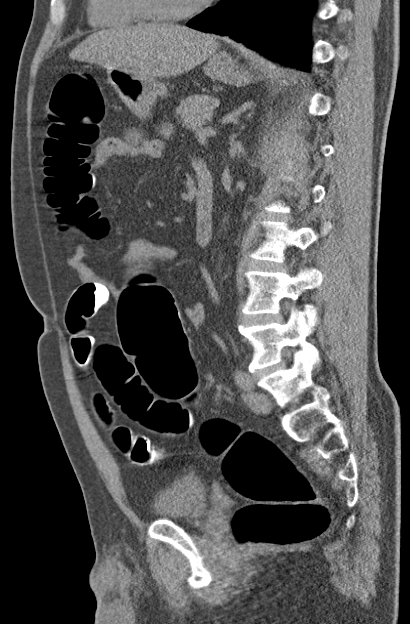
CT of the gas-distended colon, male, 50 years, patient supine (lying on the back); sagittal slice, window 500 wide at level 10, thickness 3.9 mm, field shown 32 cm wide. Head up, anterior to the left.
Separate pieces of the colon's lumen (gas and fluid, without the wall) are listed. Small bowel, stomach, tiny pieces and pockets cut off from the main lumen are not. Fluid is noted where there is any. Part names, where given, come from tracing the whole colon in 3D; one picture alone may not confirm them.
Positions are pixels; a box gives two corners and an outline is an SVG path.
The plane lies 2 cm left of the midline. 8 separate pieces of colon lumen.
Transverse colon at x1=44 y1=125 x2=96 y2=220: 2.3 cm wide. Transverse colon at x1=50 y1=75 x2=103 y2=120: 3.1 cm wide. Transverse colon at outline M96 214H98L94 221L96 222L102 219L104 220L106 223V229L104 234L99 236H92L89 233V231L81 225V223Z: 1.2 cm wide. Sigmoid colon at outline M107 347L117 348L125 362L133 368V372L117 389L137 377L138 385L144 387L151 396L142 416L157 402L177 405L190 419L186 427L180 430L152 427L142 422L141 417L135 418L124 409L116 399L118 390L112 392L107 388L95 367L98 353Z: 2.3 cm wide. Sigmoid colon at x1=118 y1=287 x2=195 y2=397: 4.7 cm wide. Sigmoid colon near the rectum at x1=202 y1=421 x2=237 y2=452: 2.2 cm wide. Rectosigmoid region at outline M246 433L257 435L271 444L301 476L314 497L256 499L235 488L225 474L224 460Z: 4.4 cm wide. Rectum at x1=233 y1=505 x2=328 y2=542: 2.9 cm wide.